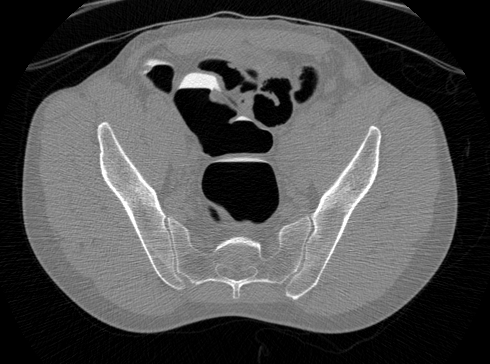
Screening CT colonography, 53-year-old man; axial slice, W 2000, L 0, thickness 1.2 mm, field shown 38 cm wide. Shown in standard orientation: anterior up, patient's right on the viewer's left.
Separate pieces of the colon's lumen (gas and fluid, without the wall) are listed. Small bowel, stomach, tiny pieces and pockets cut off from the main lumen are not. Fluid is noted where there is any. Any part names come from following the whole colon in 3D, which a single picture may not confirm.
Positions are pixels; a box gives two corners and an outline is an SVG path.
Position: prone, as the fluid layers on the front side.
The slice lies about 10 cm below the iliac crests. The open lumen of the colon shows in 2 places.
| Part | Side | Place | Width | Content |
| --- | --- | --- | --- | --- |
| loop of colon | on the patient's right | outline M194 72L213 77L207 98L235 112L227 120L229 124L248 121L271 135L272 142L267 151L219 155L204 151L199 137L186 123L174 100L183 78Z | 2.9 cm | fluid fills about 10%, tagged (860 HU), up to 14 mm deep, fluid at x1=179 y1=72 x2=213 y2=89 |
| loop of colon | near the midline | x1=202 y1=157 x2=278 y2=221 | 4.6 cm | 5% of it is fluid, tagged (580 HU), up to 5 mm deep, fluid at x1=221 y1=157 x2=265 y2=162 |
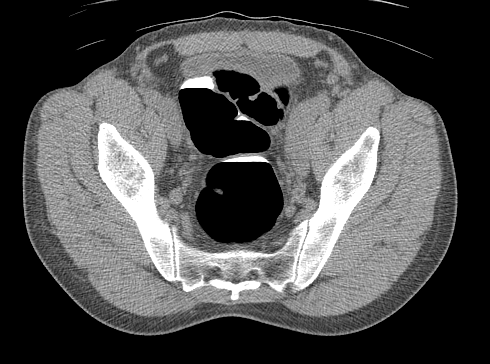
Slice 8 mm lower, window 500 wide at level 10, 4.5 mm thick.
2 separate pieces of colon lumen.
| Part | Side | Place | Width | Content |
| --- | --- | --- | --- | --- |
| loop of colon | on the patient's right | outline M202 77L210 79L213 94L221 95L232 104L236 111L233 121L249 122L267 135L266 148L220 156L200 150L184 118L180 92L185 82Z | 3.6 cm | fluid fills about 10%, tagged (840 HU), up to 12 mm deep, fluid at x1=181 y1=77 x2=212 y2=91 |
| loop of colon | near the midline | x1=197 y1=156 x2=282 y2=239 | 4.4 cm | 5% of it is fluid, contrast-tagged, about 700 HU, up to 6 mm deep, fluid at x1=227 y1=156 x2=267 y2=163 |
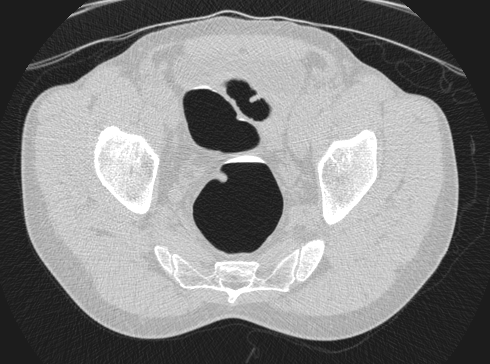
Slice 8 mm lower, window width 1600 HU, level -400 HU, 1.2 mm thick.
The open lumen of the colon shows in 2 places.
| Part | Side | Place | Width | Content |
| --- | --- | --- | --- | --- |
| loop of colon | on the patient's right | outline M203 85L231 106L236 120L246 122L255 129L258 141L254 146L238 151H222L202 146L194 140L183 103L188 92Z | 3.7 cm | under 5% fluid, tagged bright, near 440 HU, up to 4 mm deep, fluid at x1=198 y1=85 x2=209 y2=89 |
| loop of colon | near the midline | x1=193 y1=156 x2=282 y2=252 | 5.6 cm | about 5% fluid, tagged (730 HU), up to 6 mm deep, fluid at x1=227 y1=156 x2=264 y2=163 |